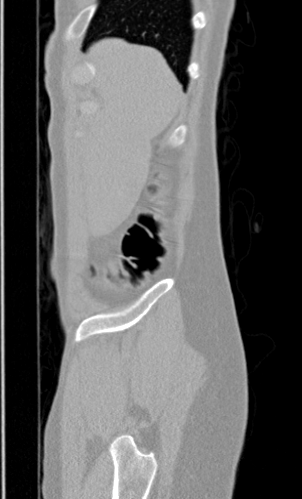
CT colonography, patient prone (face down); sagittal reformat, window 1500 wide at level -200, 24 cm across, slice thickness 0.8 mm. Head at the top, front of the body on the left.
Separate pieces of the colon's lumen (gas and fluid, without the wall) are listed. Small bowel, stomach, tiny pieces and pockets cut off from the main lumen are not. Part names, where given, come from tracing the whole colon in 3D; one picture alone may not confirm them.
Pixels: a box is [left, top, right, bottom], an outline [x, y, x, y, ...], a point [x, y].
The plane lies 11 cm right of the midline. One piece of colon lumen.
| Part | Place | Width | Content |
| --- | --- | --- | --- |
| cecum-ascending junction | outline [141, 215, 151, 217, 154, 221, 157, 243, 163, 251, 161, 255, 155, 257, 158, 263, 152, 270, 146, 268, 140, 272, 139, 277, 135, 275, 134, 278, 124, 262, 126, 261, 136, 269, 138, 265, 132, 260, 139, 259, 134, 255, 125, 255, 122, 243, 125, 236, 130, 235, 128, 232, 129, 228, 135, 224, 143, 228, 151, 239, 154, 238, 149, 228, 138, 220] | 1.9 cm | gas only |